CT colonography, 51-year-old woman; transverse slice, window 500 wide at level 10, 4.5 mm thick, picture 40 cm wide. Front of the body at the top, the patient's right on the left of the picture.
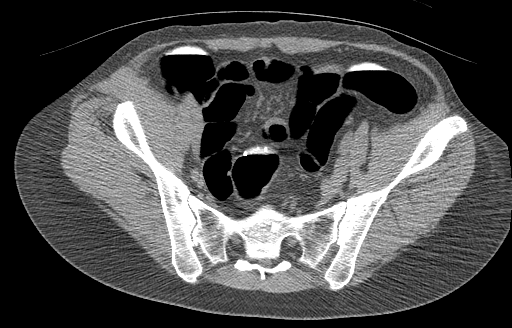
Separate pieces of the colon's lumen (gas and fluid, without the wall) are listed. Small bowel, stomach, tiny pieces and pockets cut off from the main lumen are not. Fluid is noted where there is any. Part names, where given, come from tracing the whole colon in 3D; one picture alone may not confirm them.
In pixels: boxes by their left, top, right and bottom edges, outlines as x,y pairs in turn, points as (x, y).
Patient prone (lying on the front): fluid settles along the anterior wall.
The slice lies about 5 cm below the top of the iliac crests. Colon lumen: 3 pieces.
| Part | Side | Place | Width | Content |
| --- | --- | --- | --- | --- |
| cecum | on the patient's right | outline (178,48,199,49,205,53,209,60,212,75,205,78,202,83,204,85,211,81,214,83,204,88,198,99,189,85,185,83,182,87,178,86,177,82,164,68,164,59,167,53) | 2.9 cm | about 15% fluid, tagged (380 HU), up to 7 mm deep, fluid at (l=167, t=48, r=205, b=56) |
| sigmoid colon | near the midline | (l=233, t=148, r=276, b=194) | 2.8 cm | about 15% fluid, contrast-tagged, about 210 HU, up to 7 mm deep, fluid at (l=243, t=148, r=274, b=156) |
| sigmoid colon | on the patient's left | outline (366,64,381,67,384,71,401,77,413,90,414,100,411,106,403,111,394,111,348,84,346,81,352,73,351,69) | 2.5 cm | fluid fills about 10%, tagged (370 HU), up to 7 mm deep, fluid at (l=351, t=64, r=383, b=72) |
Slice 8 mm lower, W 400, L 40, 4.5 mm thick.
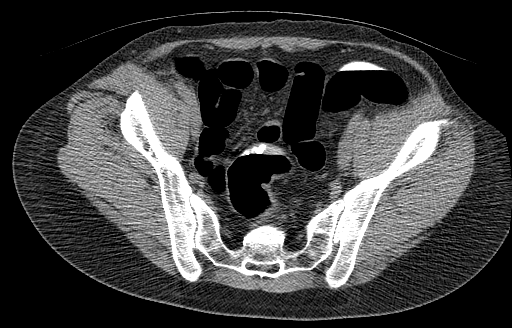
2 separate pieces of colon lumen.
| Part | Side | Place | Width | Content |
| --- | --- | --- | --- | --- |
| sigmoid colon | near the midline | outline (261,145,268,151,279,153,287,165,283,170,272,172,267,180,259,182,266,201,256,212,244,213,236,207,231,197,228,171,245,151) | 2.6 cm | fluid fills about 10%, tagged (240 HU), up to 10 mm deep, fluid at (l=242, t=145, r=279, b=157) |
| sigmoid colon | on the patient's left | (l=326, t=63, r=402, b=107) | 2.5 cm | fluid fills about 15%, tagged bright, near 360 HU, up to 8 mm deep, fluid at (l=341, t=63, r=384, b=72) |
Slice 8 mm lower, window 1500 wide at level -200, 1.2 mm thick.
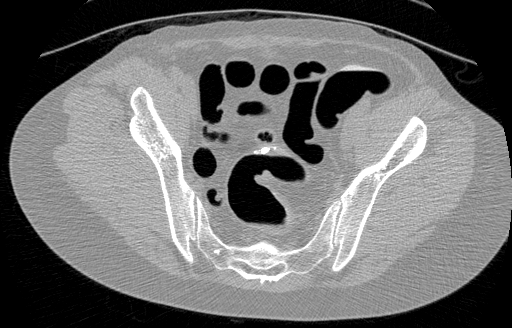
Colon lumen: 2 pieces.
| Part | Side | Place | Width | Content |
| --- | --- | --- | --- | --- |
| sigmoid colon | near the midline | outline (262,148,269,148,271,152,275,148,279,149,283,158,292,159,303,171,301,178,291,180,275,176,266,168,253,175,254,182,266,188,282,206,284,216,278,223,246,221,237,215,229,201,228,184,235,166,250,152) | 3.0 cm | fluid fills about 5%, tagged (280 HU), up to 8 mm deep, fluid at (l=249, t=148, r=283, b=157) |
| sigmoid colon | on the patient's left | outline (349,66,378,69,386,77,387,86,381,92,366,89,351,105,341,112,336,112,334,115,336,122,326,127,319,121,316,113,319,97,329,78) | 2.7 cm | 5% of it is fluid, tagged (330 HU), up to 5 mm deep, fluid at (l=341, t=66, r=376, b=71) |